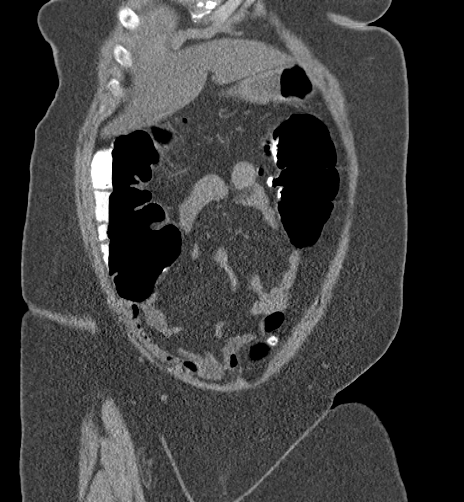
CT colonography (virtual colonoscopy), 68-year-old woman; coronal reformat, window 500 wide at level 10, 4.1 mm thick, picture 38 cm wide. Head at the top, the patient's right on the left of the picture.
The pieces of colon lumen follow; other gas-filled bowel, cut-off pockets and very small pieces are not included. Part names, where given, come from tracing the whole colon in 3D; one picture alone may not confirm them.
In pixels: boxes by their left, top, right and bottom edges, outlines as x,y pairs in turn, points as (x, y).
Position: in right lateral decubitus, as the fluid layers on the right side.
Colon lumen: 2 pieces.
1. Right colic (hepatic) flexure and cecum, joined on this picture, on the patient's right: outline (136,132,147,134,156,156,148,164,147,180,137,172,132,173,134,181,127,186,148,192,150,197,131,211,148,209,150,204,152,209,155,204,163,217,150,220,145,228,155,233,172,225,179,234,176,256,156,274,150,291,140,299,121,296,115,282,120,272,111,272,104,260,101,245,110,246,112,239,106,235,100,240,98,228,110,221,96,218,95,191,111,196,115,188,112,184,94,187,91,175,93,157,98,151,113,150,123,135,130,137); 4.2 cm wide; 15% of it is fluid, tagged (530 HU), up to 19 mm deep, fluid at (l=91, t=150, r=113, b=187), (l=95, t=191, r=110, b=222), (l=98, t=223, r=111, b=238) and (l=101, t=245, r=110, b=261).
2. Transverse colon, on the patient's left: (l=274, t=116, r=337, b=246); 3.6 cm wide; gas-filled; some tagged residue lies along the wall.